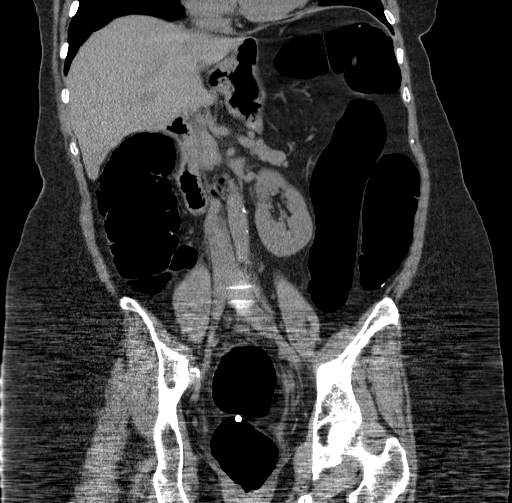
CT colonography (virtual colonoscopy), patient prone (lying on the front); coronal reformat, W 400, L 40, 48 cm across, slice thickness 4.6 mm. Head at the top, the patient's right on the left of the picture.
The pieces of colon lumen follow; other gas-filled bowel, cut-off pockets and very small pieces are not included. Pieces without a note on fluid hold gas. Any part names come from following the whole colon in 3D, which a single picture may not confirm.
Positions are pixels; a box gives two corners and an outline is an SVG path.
Colon lumen: 8 pieces.
Colonic loop, on the patient's right, at x1=98 y1=133 x2=178 y2=277: 5.2 cm wide. Colonic loop, on the patient's right, at x1=134 y1=278 x2=163 y2=291: 1.2 cm wide. Rectum, near the midline, at x1=212 y1=420 x2=275 y2=488: 4.7 cm wide, gas, with bright residue at its wall. Colonic loop, near the midline, at x1=213 y1=348 x2=274 y2=413: 5.2 cm wide. Colonic loop, on the patient's left, at x1=279 y1=45 x2=323 y2=76: 2.9 cm wide. Colonic loop, on the patient's left, at outline M356 103H368L376 109L382 141L360 191L349 288L343 303L330 309L318 304L310 290L313 279L309 260L317 232L311 185L321 156L332 143L343 117Z: 4.6 cm wide. Colonic loop, on the patient's left, at outline M362 28L366 32H377L379 34L374 37L376 39L386 37L391 41L392 54L399 72V83L392 91H375L371 88L363 91L348 81L351 71L362 76L358 54L354 49L348 54V63H342L341 68L330 61L327 38L348 31L350 40L352 32Z: 3.4 cm wide. Colonic loop, on the patient's left, at x1=360 y1=155 x2=417 y2=288: 4.6 cm wide.